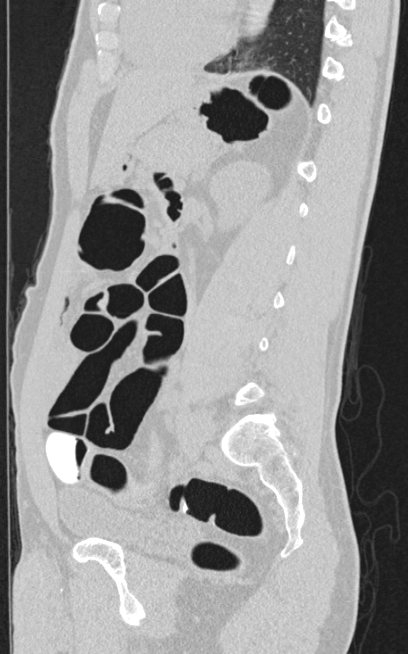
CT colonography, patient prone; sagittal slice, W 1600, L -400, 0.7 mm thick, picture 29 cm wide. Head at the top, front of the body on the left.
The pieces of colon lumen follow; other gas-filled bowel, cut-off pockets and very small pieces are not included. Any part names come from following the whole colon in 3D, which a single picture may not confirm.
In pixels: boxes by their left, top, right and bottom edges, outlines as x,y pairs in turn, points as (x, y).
The plane lies 3 cm left of the midline. The open lumen of the colon shows in 7 places.
1. Colonic loop: (l=46, t=436, r=85, b=468); 2.4 cm wide; fluid fills about 85%, tagged (640 HU), up to 23 mm deep, fluid at (l=46, t=436, r=77, b=468).
2. Colonic loop: (l=79, t=197, r=144, b=270); 4.2 cm wide; gas-filled, no fluid.
3. Colonic loop: (l=91, t=455, r=125, b=489); 2.0 cm wide; gas-filled, no fluid.
4. Colonic loop: (l=113, t=189, r=142, b=207); 0.8 cm wide; no fluid.
5. Colonic loop: outline (192,479,216,483,247,497,259,515,261,526,257,534,239,535,218,526,214,512,206,521,194,517,187,512,190,508,182,494,178,509,172,509,171,491,179,486,186,487); 2.7 cm wide; filled with gas.
6. Rectum: (l=193, t=544, r=236, b=569); 1.7 cm wide; filled with gas.
7. Colonic loop: (l=250, t=76, r=289, b=108); 2.0 cm wide; no fluid.